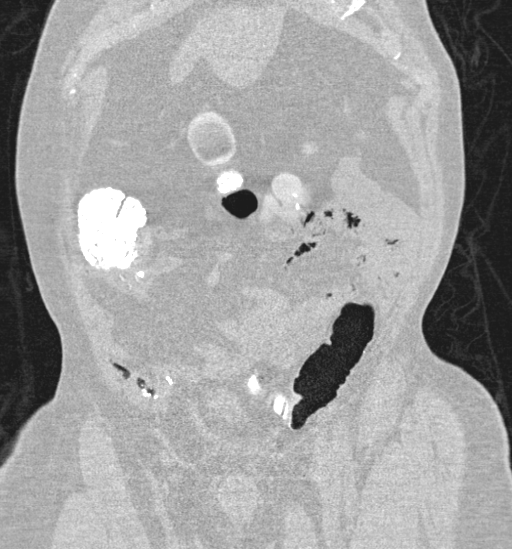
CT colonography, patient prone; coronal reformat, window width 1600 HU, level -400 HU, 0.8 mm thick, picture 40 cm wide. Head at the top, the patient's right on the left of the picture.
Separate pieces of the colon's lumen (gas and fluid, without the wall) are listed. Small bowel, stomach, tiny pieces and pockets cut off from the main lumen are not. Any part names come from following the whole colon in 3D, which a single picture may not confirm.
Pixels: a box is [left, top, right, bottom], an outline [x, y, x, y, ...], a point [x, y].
Colon lumen: 8 pieces.
Cecum, on the patient's right, at [78, 188, 150, 267]: 4.5 cm wide, fluid-filled, almost no gas, tagged bright, near 1390 HU. Transverse colon, on the patient's right, at [189, 113, 234, 164]: 3.2 cm wide, both gas and fluid. Transverse colon, on the patient's right, at [216, 171, 242, 193]: 1.6 cm wide, fluid-filled, almost no gas, contrast-tagged, about 1120 HU. Transverse colon, near the midline, at [222, 189, 256, 217]: 2.0 cm wide, no fluid. Sigmoid colon, near the midline, at [247, 376, 260, 393]: 0.9 cm wide, filled with fluid, tagged (840 HU). Transverse colon, near the midline, at [263, 173, 305, 218]: 2.6 cm wide, fluid-filled, almost no gas, near 180 HU. Sigmoid colon, near the midline, at [271, 394, 292, 417]: 1.3 cm wide, filled with fluid, contrast-tagged, about 610 HU. Sigmoid colon, on the patient's left, at outline [351, 303, 371, 307, 371, 338, 343, 382, 338, 384, 335, 395, 294, 428, 294, 407, 304, 399, 294, 389, 295, 379, 321, 345, 332, 344, 334, 323, 342, 308]: 3.1 cm wide, almost all gas.